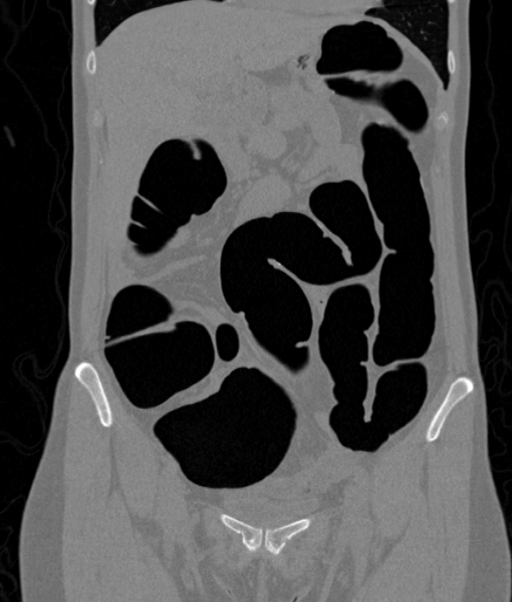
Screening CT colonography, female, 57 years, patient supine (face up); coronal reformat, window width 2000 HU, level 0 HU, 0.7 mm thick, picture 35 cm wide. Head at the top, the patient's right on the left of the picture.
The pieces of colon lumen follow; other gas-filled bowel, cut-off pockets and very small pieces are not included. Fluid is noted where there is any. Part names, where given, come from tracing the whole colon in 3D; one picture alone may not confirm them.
Boxes give (left top right bottom), outlines (x y x y ...) and points (x y), in pixels.
Colon lumen: 10 pieces.
1. Ascending colon, on the patient's right: (105 322 213 407); 4.6 cm wide.
2. Ascending colon, on the patient's right: outline (130 286 144 286 154 290 164 297 171 311 164 320 106 341 111 337 107 334 107 322 112 303 122 289); 3.0 cm wide.
3. Right colic (hepatic) flexure running into the ascending colon, on the patient's right: outline (172 139 187 144 196 160 202 158 197 143 209 145 222 166 225 186 208 210 191 213 187 222 179 225 158 250 144 253 129 237 131 224 146 227 132 218 133 203 137 197 155 211 161 211 141 195 140 180 154 151); 4.1 cm wide.
4. Cecum, on the patient's right: (154 368 295 487); 6.6 cm wide.
5. Ascending colon, on the patient's right: (216 324 237 360); 1.5 cm wide.
6. Sigmoid colon, across the midline: outline (344 180 354 183 365 198 380 242 380 254 369 271 328 284 303 280 275 258 266 259 296 283 309 307 309 335 294 344 295 348 306 348 306 360 301 367 292 369 261 345 245 313 241 309 233 311 228 304 221 279 223 248 230 235 250 220 271 218 282 212 300 213 313 221 321 236 340 249 345 264 352 266 349 247 310 206 311 194 318 186); 4.3 cm wide.
7. Left colic (splenic) flexure, on the patient's left: (317 21 401 73); 3.1 cm wide.
8. Sigmoid colon near the descending colon, on the patient's left: outline (353 285 367 290 373 312 370 325 362 331 367 357 359 362 366 374 361 402 363 421 368 423 372 419 377 384 386 372 412 363 422 365 425 372 426 390 417 412 389 432 374 450 354 450 344 445 333 429 330 416 339 403 334 394 336 383 319 345 319 329 330 296 339 288); 3.2 cm wide.
9. Descending colon running into the left colic (splenic) flexure, on the patient's left: outline (336 78 347 78 355 83 361 82 366 87 371 87 377 94 397 82 408 81 423 98 427 114 425 121 420 128 409 129 384 106 375 95 376 93 368 97 353 97 337 93 327 82); 2.4 cm wide.
10. Transverse colon, on the patient's left: (362 124 434 364); 3.8 cm wide.